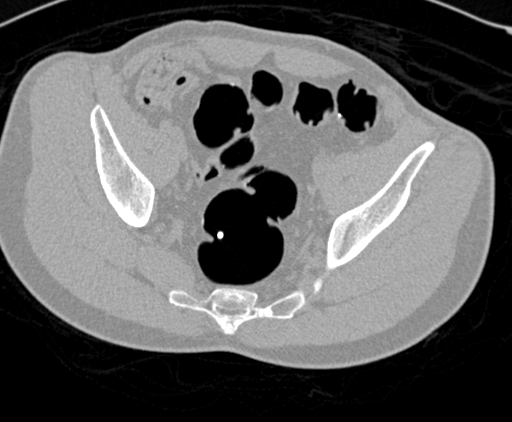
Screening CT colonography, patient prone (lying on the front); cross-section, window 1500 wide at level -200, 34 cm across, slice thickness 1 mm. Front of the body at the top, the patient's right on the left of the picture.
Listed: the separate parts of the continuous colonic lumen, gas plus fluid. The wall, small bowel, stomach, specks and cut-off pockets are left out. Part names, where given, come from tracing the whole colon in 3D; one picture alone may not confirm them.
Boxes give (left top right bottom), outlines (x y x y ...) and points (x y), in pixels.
The slice lies about 11 cm below the iliac crests. 6 separate pieces of colon lumen.
1. Sigmoid colon, on the patient's right: (194 85 252 146); 2.9 cm wide; filled with gas.
2. Rectosigmoid region, near the midline: (198 171 296 283); 4.3 cm wide; gas-filled; some tagged residue lies along the wall.
3. Sigmoid colon, near the midline: outline (243 138 247 138 252 145 253 150 249 159 233 167 226 166 221 160 222 153); 1.4 cm wide; gas only.
4. Sigmoid colon, near the midline: (252 71 281 105); 1.7 cm wide; filled with gas.
5. Sigmoid colon, on the patient's left: outline (303 82 318 89 327 90 331 97 332 108 329 106 324 109 321 118 315 124 313 124 314 120 311 118 307 122 304 122 301 118 300 112 297 109 294 111 294 106 300 92 299 86); 1.9 cm wide; no fluid.
6. Sigmoid colon, on the patient's left: outline (350 80 354 87 352 91 354 96 362 89 366 95 375 98 372 123 370 125 370 121 365 120 362 124 362 130 355 131 350 129 346 125 347 120 339 111 339 90); 1.9 cm wide; gas only.